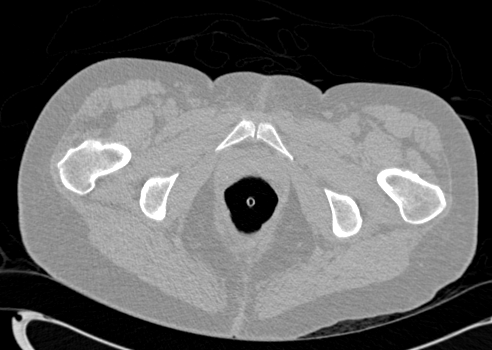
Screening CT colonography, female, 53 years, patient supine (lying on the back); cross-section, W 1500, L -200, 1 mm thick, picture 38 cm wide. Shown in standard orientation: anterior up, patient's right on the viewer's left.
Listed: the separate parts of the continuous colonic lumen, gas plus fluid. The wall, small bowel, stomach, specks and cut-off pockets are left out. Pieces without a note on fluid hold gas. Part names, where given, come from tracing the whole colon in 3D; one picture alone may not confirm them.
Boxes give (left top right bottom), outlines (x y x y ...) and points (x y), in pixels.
Height: about 16 cm below the iliac crests. The open lumen of the colon shows in one place.
1. Rectum, near the midline: (225 178 277 232); 3.6 cm wide.